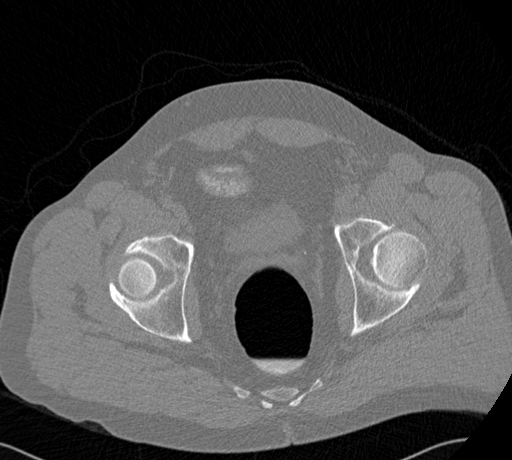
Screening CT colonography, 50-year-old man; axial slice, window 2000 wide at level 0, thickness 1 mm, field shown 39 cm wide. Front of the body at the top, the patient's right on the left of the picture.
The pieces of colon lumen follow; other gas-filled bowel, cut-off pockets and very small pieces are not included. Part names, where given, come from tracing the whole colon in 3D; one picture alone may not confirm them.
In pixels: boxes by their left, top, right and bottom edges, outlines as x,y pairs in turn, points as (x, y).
Patient supine: fluid settles along the posterior wall.
Level: about 15 cm below the top of the iliac crests. One piece of colon lumen.
Rectum, near the midline, at (l=235, t=269, r=312, b=374): 5.8 cm wide, fluid fills about 10%, tagged bright, near 340 HU, up to 14 mm deep, fluid at (l=252, t=356, r=305, b=374).
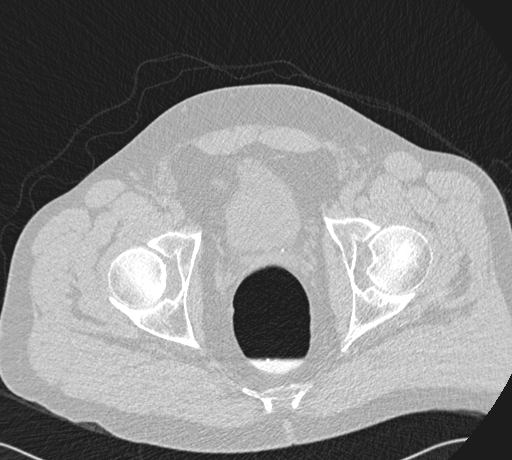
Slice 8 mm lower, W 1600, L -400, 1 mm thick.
One piece of colon lumen.
Rectum, near the midline, at (l=233, t=267, r=309, b=372): 5.8 cm wide, fluid fills about 10%, tagged bright, near 340 HU, up to 13 mm deep, fluid at (l=249, t=356, r=304, b=372).
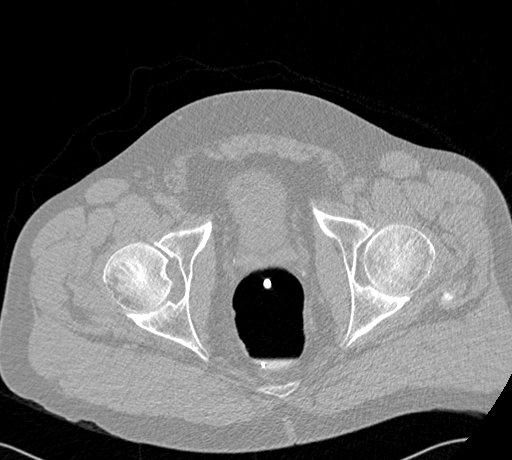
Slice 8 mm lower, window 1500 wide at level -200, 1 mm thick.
Colon lumen: one piece.
Rectum, near the midline, at (l=233, t=269, r=303, b=368): 5.1 cm wide, fluid fills about 10%, tagged bright, near 240 HU, up to 10 mm deep, fluid at (l=251, t=356, r=298, b=368).